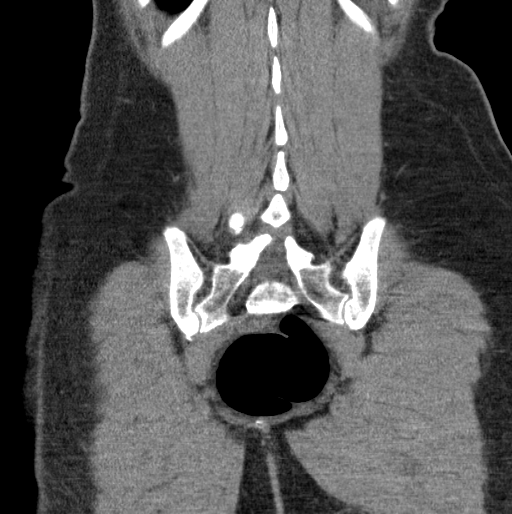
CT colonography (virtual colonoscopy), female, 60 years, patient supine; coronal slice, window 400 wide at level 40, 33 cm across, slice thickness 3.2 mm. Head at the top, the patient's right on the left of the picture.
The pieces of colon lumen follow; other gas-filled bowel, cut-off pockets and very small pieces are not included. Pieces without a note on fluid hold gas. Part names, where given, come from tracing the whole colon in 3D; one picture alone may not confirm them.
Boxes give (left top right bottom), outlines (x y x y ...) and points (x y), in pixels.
Colon lumen: one piece.
1. Rectum near the sigmoid colon, near the midline: (219 319 326 413); 4.1 cm wide.